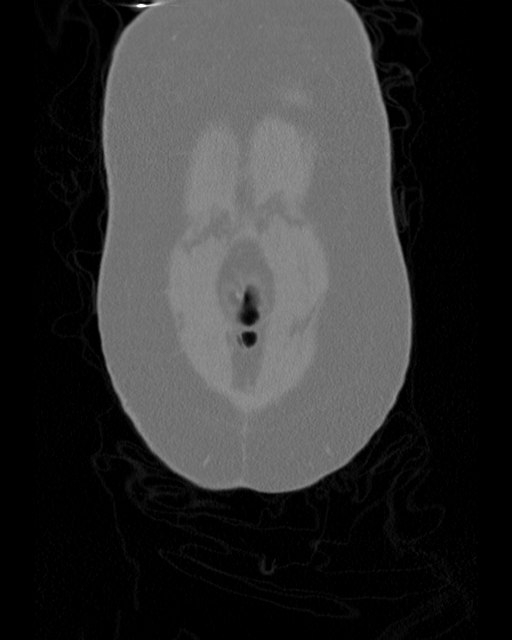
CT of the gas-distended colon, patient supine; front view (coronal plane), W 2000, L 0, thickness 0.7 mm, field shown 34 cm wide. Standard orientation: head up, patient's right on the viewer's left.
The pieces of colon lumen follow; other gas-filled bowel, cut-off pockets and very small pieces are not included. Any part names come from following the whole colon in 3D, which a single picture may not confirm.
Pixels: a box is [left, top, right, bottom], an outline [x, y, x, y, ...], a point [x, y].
Colon lumen: one piece.
| Part | Side | Place | Width | Content |
| --- | --- | --- | --- | --- |
| transverse colon | near the midline | [243, 308, 255, 323] | 0.7 cm | filled with gas |